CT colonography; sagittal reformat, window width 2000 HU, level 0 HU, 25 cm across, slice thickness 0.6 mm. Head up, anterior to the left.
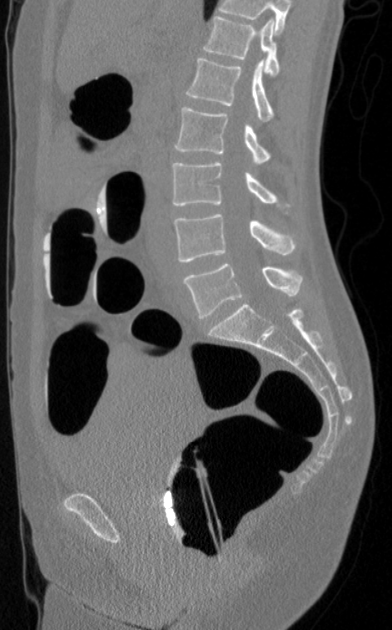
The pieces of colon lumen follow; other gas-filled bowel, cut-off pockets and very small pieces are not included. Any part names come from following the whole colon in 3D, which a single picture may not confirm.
Pixels: a box is [left, top, right, bottom], an outline [x, y, x, y, ...], a point [x, y].
The fluid lies against the front wall of the bowel, so the patient is prone (lying on the front).
The plane lies in the midline. 8 separate pieces of colon lumen.
| Part | Place | Width | Content |
| --- | --- | --- | --- |
| transverse colon | [43, 209, 95, 305] | 3.1 cm | 15% of it is fluid, tagged bright, near 560 HU, up to 7 mm deep, fluid at [43, 223, 53, 298] |
| transverse colon | [44, 325, 107, 434] | 3.6 cm | under 5% fluid, tagged bright, near 220 HU, up to 3 mm deep, fluid at [44, 371, 48, 401] |
| transverse colon | [70, 73, 131, 138] | 3.4 cm | no fluid |
| sigmoid colon | [93, 258, 143, 313] | 3.2 cm | 5% of it is fluid, contrast-tagged, about 440 HU, up to 3 mm deep, fluid at [93, 275, 97, 298] |
| sigmoid colon | [96, 172, 143, 242] | 2.9 cm | fluid fills about 20%, contrast-tagged, about 560 HU, up to 9 mm deep, fluid at [96, 183, 109, 236] |
| sigmoid colon | [132, 310, 180, 353] | 2.1 cm | no fluid |
| rectum near the sigmoid colon | outline [276, 371, 297, 377, 318, 402, 319, 430, 315, 435, 302, 437, 310, 443, 309, 452, 293, 470, 277, 471, 281, 485, 266, 500, 244, 512, 230, 536, 224, 539, 209, 474, 203, 459, 196, 455, 200, 449, 194, 445, 194, 466, 189, 467, 197, 479, 215, 552, 207, 554, 184, 543, 175, 546, 163, 502, 173, 454, 183, 452, 191, 442, 205, 435, 213, 423, 231, 417, 253, 417, 280, 430, 274, 418, 256, 402, 265, 378] | 4.9 cm | about 10% fluid, tagged (440 HU), fluid at [163, 452, 186, 546] |
| sigmoid colon | [193, 344, 259, 409] | 3.5 cm | no fluid |